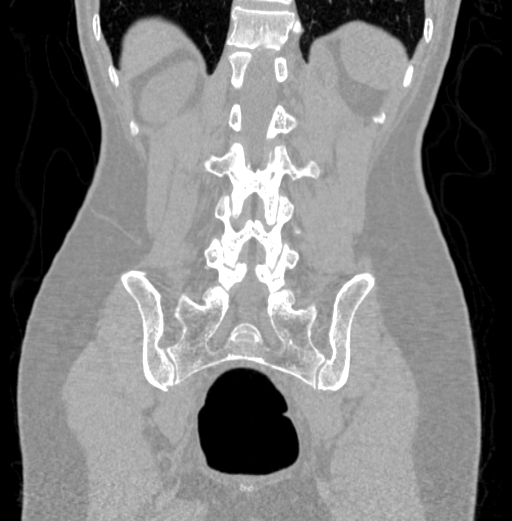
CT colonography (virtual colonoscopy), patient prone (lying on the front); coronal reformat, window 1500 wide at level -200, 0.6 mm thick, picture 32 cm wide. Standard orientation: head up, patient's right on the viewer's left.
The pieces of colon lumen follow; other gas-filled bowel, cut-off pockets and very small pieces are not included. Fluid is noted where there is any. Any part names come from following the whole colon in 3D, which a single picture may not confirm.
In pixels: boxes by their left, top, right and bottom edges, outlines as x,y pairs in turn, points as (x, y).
Colon lumen: one piece.
| Part | Side | Place | Width |
| --- | --- | --- | --- |
| rectum | near the midline | (l=198, t=369, r=297, b=474) | 5.3 cm |